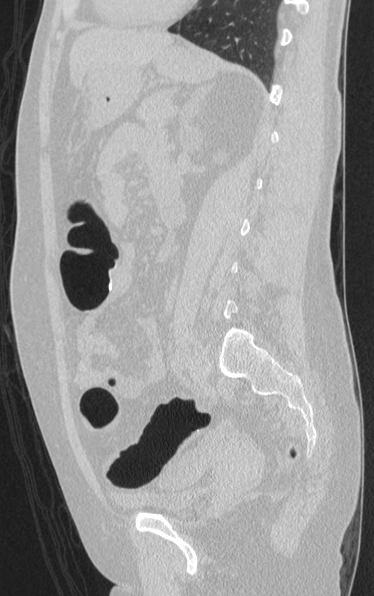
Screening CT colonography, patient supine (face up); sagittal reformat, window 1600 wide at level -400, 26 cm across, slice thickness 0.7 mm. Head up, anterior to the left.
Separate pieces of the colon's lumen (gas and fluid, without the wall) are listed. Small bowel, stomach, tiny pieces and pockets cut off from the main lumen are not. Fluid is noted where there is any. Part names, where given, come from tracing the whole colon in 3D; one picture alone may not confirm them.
Positions are pixels; a box gives two corners and an outline is an SVG path.
The plane lies 3 cm left of the midline. Colon lumen: 3 pieces.
1. Transverse colon: outline M76 204L87 205L99 218L117 251L113 265L107 270L106 296L96 306L84 310L74 305L67 295L60 265L65 251L77 255L94 252L90 247L73 246L68 240V234L74 227L86 223L69 219L70 209Z; 3.1 cm wide.
2. Sigmoid colon: x1=80 y1=388 x2=117 y2=427; 2.3 cm wide.
3. Sigmoid colon: outline M175 398L193 402L198 413L209 416L208 423L183 438L158 473L144 484L136 487L114 484L107 476L112 464L121 452L139 443L156 409Z; 2.7 cm wide.